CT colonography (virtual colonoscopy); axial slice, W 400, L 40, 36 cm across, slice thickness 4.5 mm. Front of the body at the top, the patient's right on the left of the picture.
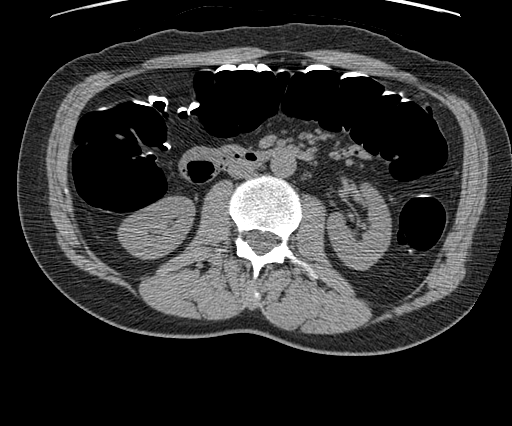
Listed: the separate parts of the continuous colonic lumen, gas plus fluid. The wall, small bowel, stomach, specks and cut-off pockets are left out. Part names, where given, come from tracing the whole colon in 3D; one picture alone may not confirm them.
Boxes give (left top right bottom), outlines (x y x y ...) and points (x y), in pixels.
Patient prone (face down): fluid settles along the front wall.
The slice lies about 8 cm above the iliac crests. Colon lumen: 4 pieces.
1. Colonic loop, on the patient's right: (73 104 165 210); 4.1 cm wide; gas-filled; some tagged residue lies along the wall.
2. Colonic loop, near the midline: (192 64 276 136); 3.3 cm wide; fluid fills about 10%, contrast-tagged, about 1210 HU, up to 7 mm deep, fluid at (215 64 269 73).
3. Colonic loop, on the patient's left: outline (312 65 325 66 336 74 337 95 343 88 342 76 357 72 381 86 379 99 390 95 399 98 392 107 394 112 403 103 417 106 431 118 444 140 444 161 432 170 399 178 391 170 392 163 401 159 399 153 386 158 379 148 371 152 363 141 352 137 350 125 346 128 342 123 339 129 332 129 317 118 289 113 284 103 292 78); 3.3 cm wide; under 5% fluid, tagged (1110 HU), up to 7 mm deep, fluid at (300 65 329 74) and (342 72 366 79).
4. Colonic loop, on the patient's left: (402 198 444 248); 2.7 cm wide; gas only.